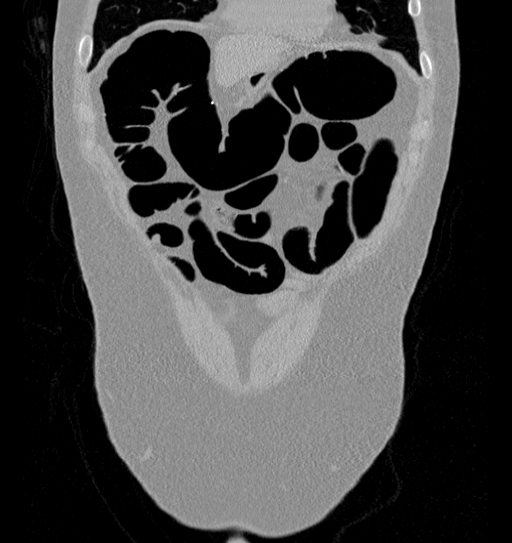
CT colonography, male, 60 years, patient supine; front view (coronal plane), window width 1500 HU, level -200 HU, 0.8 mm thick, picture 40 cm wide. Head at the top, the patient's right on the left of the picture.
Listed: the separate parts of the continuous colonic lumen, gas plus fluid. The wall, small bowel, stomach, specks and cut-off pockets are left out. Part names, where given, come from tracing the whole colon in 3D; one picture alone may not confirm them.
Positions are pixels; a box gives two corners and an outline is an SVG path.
4 separate pieces of colon lumen.
1. Transverse colon, on the patient's right: outline M161 30L194 33L209 50L205 80L209 104L214 106L220 125L219 154L226 151L229 122L265 97H272L289 114L287 131L282 134V151L271 168L222 190L205 188L187 173L172 152L168 125L188 107L172 112L167 105L191 83L180 86L177 81L164 99L152 88L157 105L139 107L152 111L153 120L123 126L145 127L147 137L140 141L114 140L106 120L101 85L108 79L113 62L136 39Z; 4.5 cm wide; gas-filled, no fluid.
2. Transverse colon running into the hepatic flexure, on the patient's right: x1=115 y1=145 x2=165 y2=181; 2.5 cm wide; gas-filled, no fluid.
3. Left colic (splenic) flexure running into the transverse colon, on the patient's left: x1=273 y1=50 x2=395 y2=119; 5.3 cm wide; gas-filled, no fluid.
4. Descending colon, on the patient's left: outline M380 140L390 142L396 158L395 171L380 218L362 237L358 235L353 220V185L363 173L369 155Z; 2.7 cm wide; gas only.